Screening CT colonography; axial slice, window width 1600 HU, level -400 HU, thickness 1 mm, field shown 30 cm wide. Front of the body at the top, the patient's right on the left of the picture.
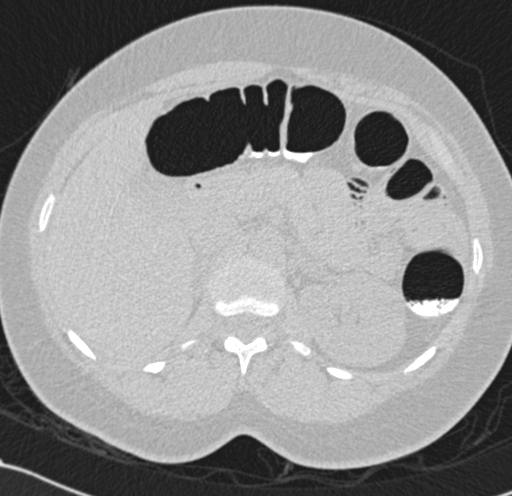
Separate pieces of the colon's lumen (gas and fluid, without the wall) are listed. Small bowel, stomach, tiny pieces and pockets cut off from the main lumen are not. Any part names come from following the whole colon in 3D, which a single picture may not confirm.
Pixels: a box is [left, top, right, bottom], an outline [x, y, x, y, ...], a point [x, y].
Position: supine (lying on the back), as the fluid layers on the back side.
Height: about 11 cm above the iliac crests. 4 separate pieces of colon lumen.
1. Hepatic flexure, near the midline: [146, 80, 286, 175]; 4.1 cm wide; a little fluid, contrast-tagged, about 420 HU, up to 6 mm deep, fluid at [249, 148, 280, 157].
2. Transverse colon, on the patient's left: [285, 86, 344, 160]; 3.1 cm wide; 5% of it is fluid, tagged bright, near 770 HU, up to 7 mm deep, fluid at [285, 149, 316, 160].
3. Transverse colon, on the patient's left: [355, 112, 407, 165]; 2.9 cm wide; gas only.
4. Descending colon, on the patient's left: [403, 252, 462, 316]; 3.4 cm wide; 25% of it is fluid, contrast-tagged, about 590 HU, up to 12 mm deep, fluid at [406, 297, 458, 316].
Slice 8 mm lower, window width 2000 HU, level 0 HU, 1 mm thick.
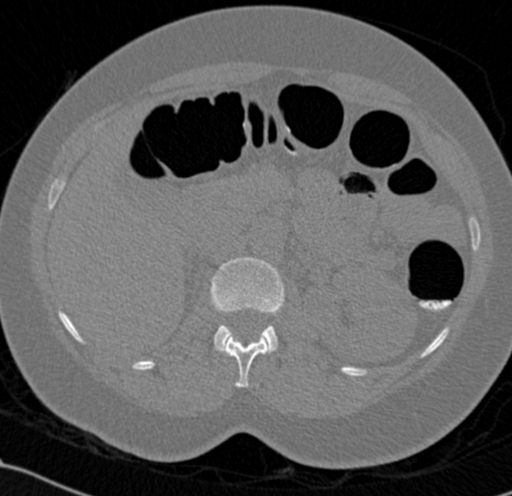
5 separate pieces of colon lumen.
1. Hepatic flexure, on the patient's right: [131, 93, 245, 177]; 3.7 cm wide; gas only.
2. Hepatic flexure, near the midline: [249, 104, 262, 146]; 0.8 cm wide; no fluid.
3. Transverse colon, on the patient's left: [279, 85, 342, 147]; 3.2 cm wide; filled with gas.
4. Transverse colon, on the patient's left: [350, 111, 408, 166]; 3.2 cm wide; gas only.
5. Descending colon, on the patient's left: [409, 241, 462, 309]; 3.0 cm wide; about 10% fluid, tagged bright, near 540 HU, up to 7 mm deep, fluid at [419, 298, 451, 309].
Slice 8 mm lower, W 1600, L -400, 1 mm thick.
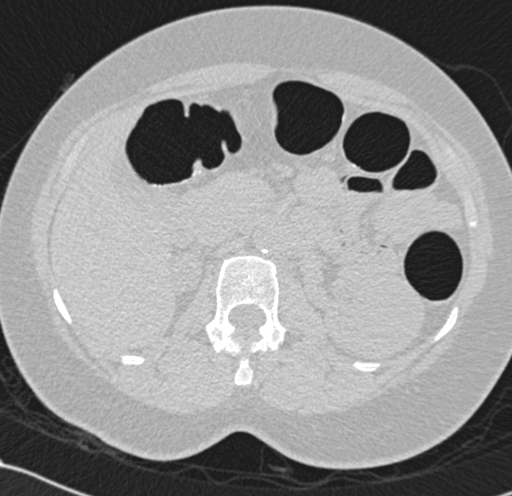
The open lumen of the colon shows in 4 places.
1. Hepatic flexure running into the ascending colon, on the patient's right: [127, 100, 240, 183]; 4.0 cm wide; gas-filled, no fluid.
2. Transverse colon, on the patient's left: [274, 82, 342, 153]; 3.6 cm wide; no fluid.
3. Transverse colon, on the patient's left: [343, 113, 409, 171]; 3.4 cm wide; filled with gas.
4. Descending colon, on the patient's left: [405, 232, 461, 299]; 3.3 cm wide; gas-filled, no fluid.